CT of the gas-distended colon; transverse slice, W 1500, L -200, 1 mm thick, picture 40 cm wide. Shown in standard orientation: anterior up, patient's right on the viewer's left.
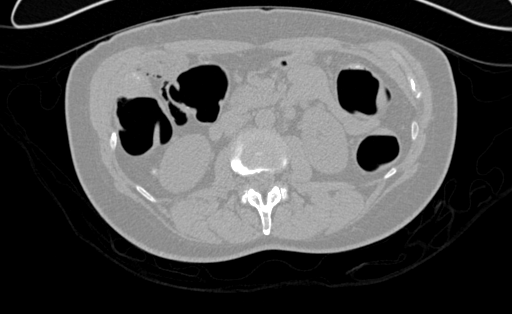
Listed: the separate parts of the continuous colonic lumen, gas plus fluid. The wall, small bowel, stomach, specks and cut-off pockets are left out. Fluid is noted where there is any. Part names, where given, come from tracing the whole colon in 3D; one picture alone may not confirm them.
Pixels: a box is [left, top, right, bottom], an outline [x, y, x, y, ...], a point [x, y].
Patient prone (face down): fluid settles along the front wall.
Height: about 8 cm above the top of the iliac crests. 4 separate pieces of colon lumen.
1. Ascending colon near the cecum, on the patient's right: [117, 72, 171, 154]; 3.2 cm wide; 30% of it is fluid, not tagged, about 60 HU, up to 23 mm deep, fluid at [117, 72, 153, 101].
2. Transverse colon near the right colic (hepatic) flexure, on the patient's right: [170, 66, 226, 121]; 3.3 cm wide.
3. Transverse colon, on the patient's left: [337, 64, 378, 113]; 3.1 cm wide; fluid fills about 5%, about 120 HU, up to 5 mm deep, fluid at [344, 64, 363, 70].
4. Descending colon, on the patient's left: [357, 129, 398, 170]; 2.4 cm wide; 10% of it is fluid, not tagged, about 60 HU, up to 5 mm deep, fluid at [374, 129, 391, 135].